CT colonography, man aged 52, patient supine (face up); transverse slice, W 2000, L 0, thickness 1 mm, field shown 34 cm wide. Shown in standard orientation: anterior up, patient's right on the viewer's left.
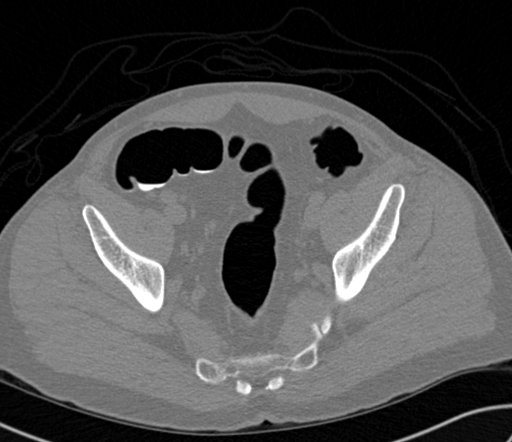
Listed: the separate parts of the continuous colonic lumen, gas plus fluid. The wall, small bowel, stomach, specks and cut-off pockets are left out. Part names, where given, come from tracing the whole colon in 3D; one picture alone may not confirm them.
Boxes give (left top right bottom), outlines (x y x y ...) and points (x y), in pixels.
Level: about 10 cm below the iliac crests. 5 separate pieces of colon lumen.
Sigmoid colon, on the patient's right, at (116 128 222 190): 3.2 cm wide, fluid fills about 5%, contrast-tagged, about 1040 HU, up to 7 mm deep, fluid at (137 181 164 190). Rectum near the sigmoid colon, near the midline, at outline (269 170 275 171 281 181 283 200 272 229 275 262 269 286 251 315 232 300 225 287 224 252 235 227 253 222 263 212 263 207 249 202 248 191 254 180): 3.4 cm wide, gas-filled, no fluid. Sigmoid colon, near the midline, at (229 137 243 156): 0.8 cm wide, gas-filled, no fluid. Rectosigmoid region, near the midline, at (240 144 270 170): 1.5 cm wide, no fluid. Sigmoid colon, on the patient's left, at outline (337 128 341 128 352 137 356 143 357 151 361 154 361 158 357 164 345 165 341 173 334 175 329 171 330 167 328 165 321 167 318 164 317 155 314 151 318 143 312 143 311 141 315 138 321 138 327 129 334 130): 2.5 cm wide, no fluid.